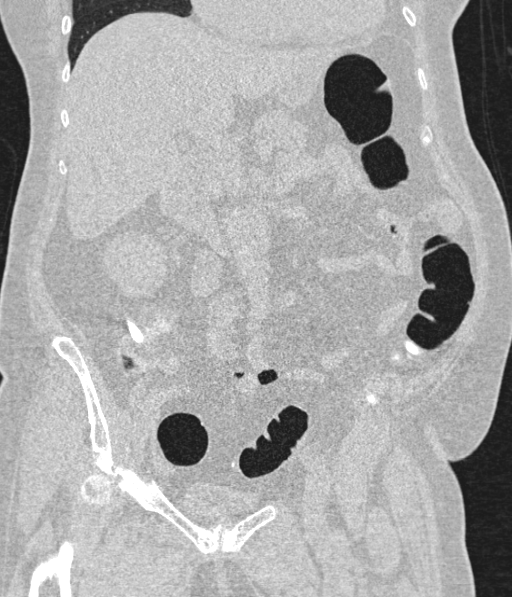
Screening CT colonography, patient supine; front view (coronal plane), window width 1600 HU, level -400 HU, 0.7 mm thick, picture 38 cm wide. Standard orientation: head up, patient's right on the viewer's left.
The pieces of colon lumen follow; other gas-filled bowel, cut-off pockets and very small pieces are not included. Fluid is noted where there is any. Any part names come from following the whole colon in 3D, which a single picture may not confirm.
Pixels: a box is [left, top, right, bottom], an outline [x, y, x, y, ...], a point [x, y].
The open lumen of the colon shows in 8 places.
1. Colon, on the patient's right: [130, 323, 143, 343]; 0.7 cm wide; filled with fluid, tagged bright, near 2420 HU.
2. Colon, on the patient's right: [158, 414, 207, 465]; 3.4 cm wide.
3. Colon, near the midline: outline [289, 406, 296, 407, 306, 414, 305, 430, 295, 440, 294, 445, 289, 447, 290, 454, 277, 467, 259, 475, 246, 475, 240, 467, 243, 450, 246, 448, 256, 450, 261, 435, 267, 441, 271, 441, 268, 431, 270, 422, 273, 419, 280, 422, 279, 414]; 2.0 cm wide.
4. Colon, on the patient's left: [324, 55, 391, 143]; 3.8 cm wide.
5. Colon, on the patient's left: [362, 137, 407, 187]; 3.0 cm wide.
6. Colon, on the patient's left: [406, 343, 419, 354]; 0.5 cm wide; filled with fluid, tagged bright, near 860 HU.
7. Colon, on the patient's left: outline [450, 244, 457, 245, 467, 256, 473, 290, 455, 330, 432, 348, 426, 348, 407, 333, 408, 325, 416, 315, 436, 322, 432, 314, 419, 306, 422, 293, 436, 289, 435, 283, 425, 278, 423, 259]; 3.0 cm wide.
8. Colon, on the patient's left: [425, 236, 446, 248]; 0.7 cm wide.